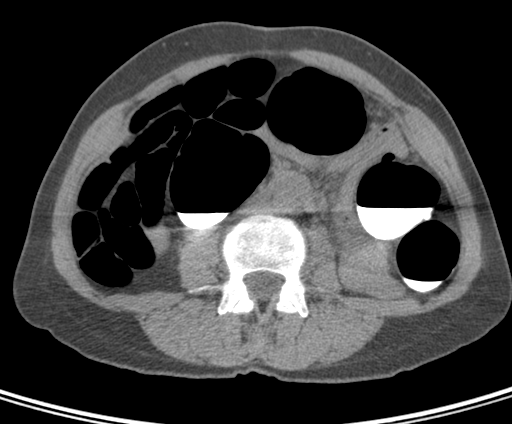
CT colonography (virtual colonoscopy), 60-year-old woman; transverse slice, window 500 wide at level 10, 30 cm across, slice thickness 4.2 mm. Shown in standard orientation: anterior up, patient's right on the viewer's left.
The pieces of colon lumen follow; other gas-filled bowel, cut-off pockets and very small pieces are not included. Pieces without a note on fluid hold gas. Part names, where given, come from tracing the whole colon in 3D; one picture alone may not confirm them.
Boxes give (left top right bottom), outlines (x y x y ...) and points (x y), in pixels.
Patient supine (face up): fluid settles along the back wall.
Level: about 4 cm above the top of the iliac crests. The open lumen of the colon shows in 4 places.
1. Ascending colon, on the patient's right: (172 120 267 228); 4.4 cm wide; about 10% fluid, tagged bright, near 1370 HU, up to 13 mm deep, fluid at (178 207 229 228).
2. Transverse colon, on the patient's left: (269 69 364 153); 4.4 cm wide.
3. Transverse colon, on the patient's left: (358 163 437 239); 3.9 cm wide; 40% of it is fluid, tagged bright, near 910 HU, up to 22 mm deep, fluid at (358 203 432 239).
4. Descending colon, on the patient's left: (399 223 457 290); 3.1 cm wide; about 10% fluid, tagged (910 HU), up to 10 mm deep, fluid at (404 274 441 290).
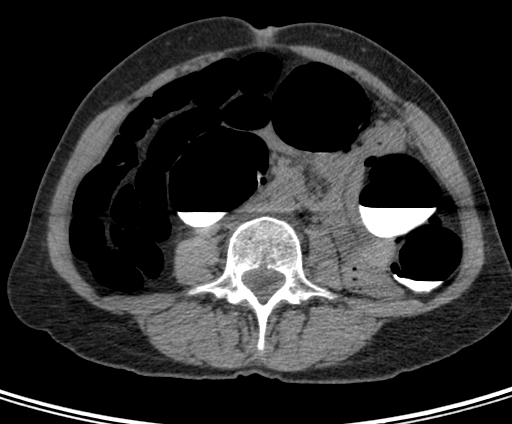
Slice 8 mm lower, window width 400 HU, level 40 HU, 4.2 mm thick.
4 separate pieces of colon lumen.
1. Ascending colon, on the patient's right: (171 129 266 225); 4.0 cm wide; 10% of it is fluid, contrast-tagged, about 990 HU, up to 11 mm deep, fluid at (178 208 227 225).
2. Transverse colon, on the patient's left: (274 64 362 150); 4.6 cm wide.
3. Transverse colon, on the patient's left: (360 157 439 236); 3.6 cm wide; fluid fills about 40%, contrast-tagged, about 900 HU, up to 19 mm deep, fluid at (360 204 435 236).
4. Descending colon, on the patient's left: (393 232 459 289); 2.7 cm wide; 15% of it is fluid, tagged (730 HU), fluid at (396 271 442 289).
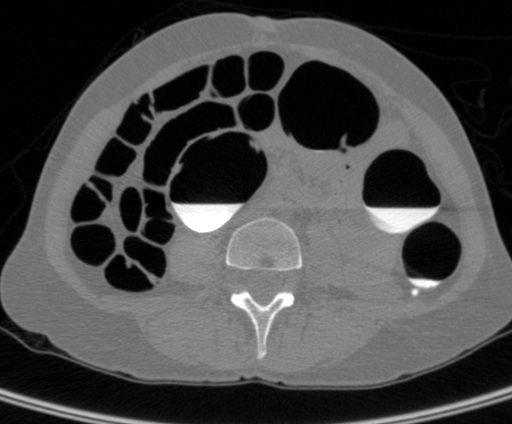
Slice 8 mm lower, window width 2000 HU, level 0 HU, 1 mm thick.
The open lumen of the colon shows in 4 places.
1. Ascending colon, on the patient's right: (170 132 266 232); 4.3 cm wide; fluid fills about 25%, contrast-tagged, about 1300 HU, up to 20 mm deep, fluid at (172 199 244 232).
2. Transverse colon, on the patient's left: (278 61 377 148); 4.5 cm wide.
3. Transverse colon, on the patient's left: (364 151 439 233); 4.1 cm wide; about 30% fluid, tagged (860 HU), up to 19 mm deep, fluid at (365 202 437 233).
4. Descending colon, on the patient's left: (403 223 459 293); 3.0 cm wide; about 15% fluid, contrast-tagged, about 800 HU, up to 12 mm deep, fluid at (410 273 441 293).